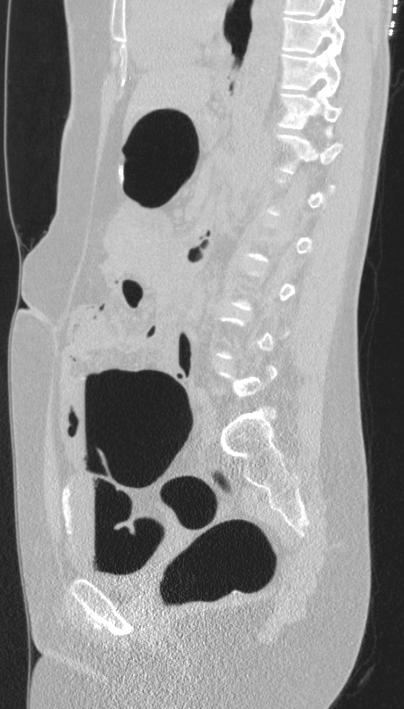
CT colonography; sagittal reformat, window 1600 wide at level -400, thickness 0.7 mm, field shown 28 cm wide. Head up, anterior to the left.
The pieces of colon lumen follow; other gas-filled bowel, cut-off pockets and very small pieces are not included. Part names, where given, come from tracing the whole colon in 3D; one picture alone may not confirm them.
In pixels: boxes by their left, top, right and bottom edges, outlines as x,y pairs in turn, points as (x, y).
The fluid lies against the front wall of the bowel, so the patient is prone (lying on the front).
The plane lies 2 cm left of the midline. Colon lumen: 5 pieces.
1. Colon: outline (100,479,116,492,127,495,130,501,128,517,116,522,114,530,124,527,134,536,138,519,153,520,162,530,150,556,129,573,126,570,125,574,115,574,85,565,68,540,63,517,74,505,63,500,64,489,79,481,94,481,97,487); 3.4 cm wide; about 35% fluid, untagged (30 HU), up to 25 mm deep, fluid at (l=62, t=481, r=96, b=568).
2. Colon: (l=68, t=370, r=191, b=487); 6.8 cm wide; fluid fills about 5%, untagged (-10 HU), up to 13 mm deep, fluid at (l=68, t=382, r=85, b=429).
3. Colon: (l=119, t=109, r=197, b=206); 5.0 cm wide; under 5% fluid, contrast-tagged, about 450 HU, up to 4 mm deep, fluid at (l=119, t=168, r=124, b=183).
4. Colon: (l=160, t=520, r=275, b=603); 4.7 cm wide; no fluid.
5. Colon: (l=161, t=477, r=215, b=528); 2.9 cm wide; filled with gas.